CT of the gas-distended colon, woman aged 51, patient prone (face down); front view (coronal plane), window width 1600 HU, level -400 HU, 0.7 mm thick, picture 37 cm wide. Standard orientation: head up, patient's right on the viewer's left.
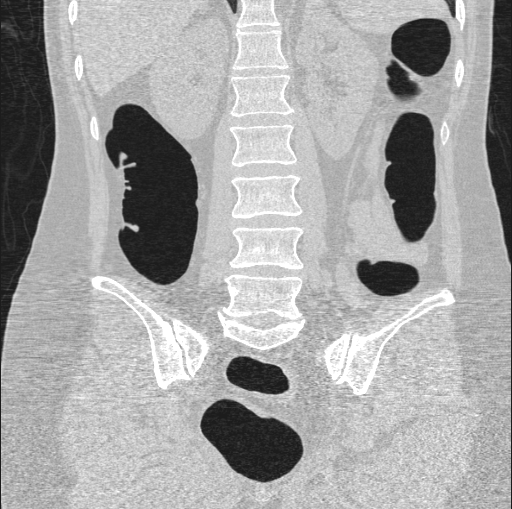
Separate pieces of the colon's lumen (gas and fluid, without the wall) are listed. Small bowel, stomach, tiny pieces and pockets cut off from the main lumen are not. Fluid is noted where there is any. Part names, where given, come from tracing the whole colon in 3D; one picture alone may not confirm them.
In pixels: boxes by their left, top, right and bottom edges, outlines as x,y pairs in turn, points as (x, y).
7 separate pieces of colon lumen.
Hepatic flexure running into the ascending colon, on the patient's right, at (l=106, t=104, r=197, b=284): 4.8 cm wide. Rectum, near the midline, at outline (222,399,243,405,259,418,273,418,296,433,302,451,286,473,262,481,237,472,230,465,201,428,204,413): 4.5 cm wide. Sigmoid colon near the rectum, near the midline, at (l=227, t=357, r=287, b=393): 2.2 cm wide. Descending colon near the sigmoid colon, on the patient's left, at (l=357, t=261, r=417, b=295): 2.5 cm wide. Transverse colon, on the patient's left, at (l=385, t=113, r=434, b=241): 3.5 cm wide. Descending colon near the left colic (splenic) flexure, on the patient's left, at outline (392,62,395,62,400,68,404,70,406,72,405,76,407,80,415,85,415,91,413,92,414,94,396,94,391,89,390,85,388,84,391,78,387,71,387,67,391,66,393,64): 1.3 cm wide. Left colic (splenic) flexure, on the patient's left, at (l=392, t=19, r=449, b=75): 3.7 cm wide.